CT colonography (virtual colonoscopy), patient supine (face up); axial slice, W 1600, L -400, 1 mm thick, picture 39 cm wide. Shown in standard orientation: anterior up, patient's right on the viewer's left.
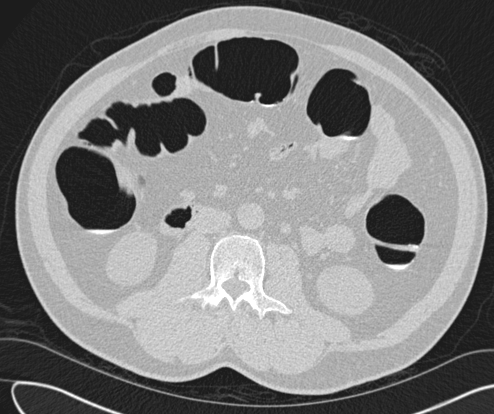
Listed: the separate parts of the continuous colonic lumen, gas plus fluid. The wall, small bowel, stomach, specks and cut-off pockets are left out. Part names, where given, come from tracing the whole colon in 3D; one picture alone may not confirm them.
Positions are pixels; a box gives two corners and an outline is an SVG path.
The slice lies about 5 cm above the top of the iliac crests. The open lumen of the colon shows in 6 places.
Ascending colon, on the patient's right, at x1=56 y1=147 x2=135 y2=233: 4.3 cm wide, under 5% fluid, contrast-tagged, about 340 HU, up to 4 mm deep, fluid at x1=87 y1=229 x2=113 y2=233. Cecum near the ascending colon, on the patient's right, at outline M181 98L198 106L205 123L200 133L188 132L186 143L175 151H170L160 141V149L154 155L141 152L132 126L124 142L114 138L110 145L95 144L79 136L96 119L105 120L118 130L115 121L106 113L113 104L150 107Z: 3.1 cm wide, filled with gas. Transverse colon, across the midline, at x1=193 y1=37 x2=297 y2=103: 4.3 cm wide, no fluid. Transverse colon, on the patient's left, at x1=307 y1=69 x2=370 y2=140: 4.2 cm wide, under 5% fluid, tagged bright, near 230 HU, up to 5 mm deep, fluid at x1=336 y1=134 x2=347 y2=140. Descending colon, on the patient's left, at x1=367 y1=195 x2=423 y2=243: 3.6 cm wide, gas-filled, no fluid. Descending colon, on the patient's left, at outline M376 246L402 252H410L414 255L407 262V265L404 268L395 269L389 267L387 263L380 258Z: 1.5 cm wide, fluid fills about 20%, contrast-tagged, about 430 HU, up to 5 mm deep, fluid at x1=387 y1=263 x2=407 y2=269.
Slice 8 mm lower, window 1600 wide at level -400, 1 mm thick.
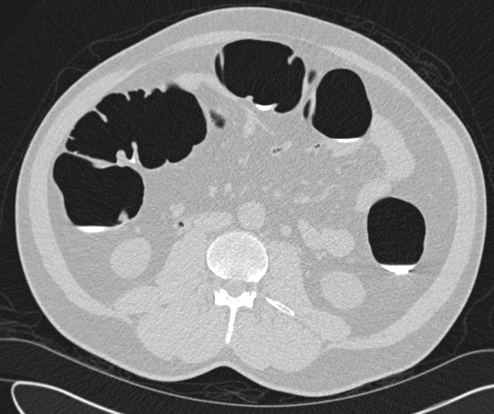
5 separate pieces of colon lumen.
Ascending colon, on the patient's right, at x1=53 y1=153 x2=143 y2=231: 4.6 cm wide, 5% of it is fluid, contrast-tagged, about 490 HU, up to 5 mm deep, fluid at x1=77 y1=225 x2=110 y2=231. Cecum near the ascending colon, on the patient's right, at x1=66 y1=86 x2=205 y2=168: 5.1 cm wide, filled with gas. Transverse colon, near the midline, at x1=215 y1=40 x2=304 y2=111: 4.3 cm wide, gas-filled; some tagged residue lies along the wall. Transverse colon, on the patient's left, at x1=313 y1=69 x2=371 y2=142: 4.3 cm wide, about 5% fluid, contrast-tagged, about 440 HU, up to 6 mm deep, fluid at x1=335 y1=135 x2=362 y2=142. Descending colon, on the patient's left, at x1=368 y1=198 x2=424 y2=273: 4.4 cm wide, fluid fills about 5%, tagged (1040 HU), up to 9 mm deep, fluid at x1=381 y1=263 x2=412 y2=273.
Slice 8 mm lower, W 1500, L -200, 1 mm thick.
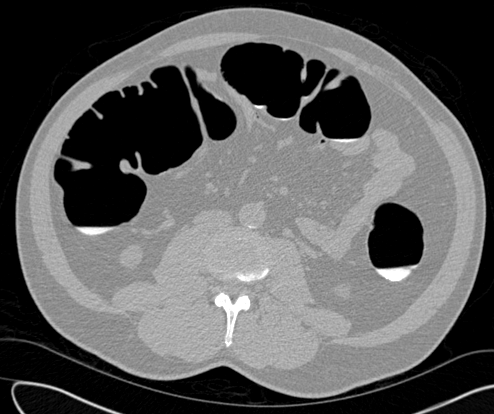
Colon lumen: 5 pieces.
Stretch from the ascending colon to the cecum, on the patient's right, at outline M169 66L178 70L186 87L199 126L200 144L180 164L158 173L143 168L137 150L136 167L121 158L119 170L135 175L145 186L137 212L113 229L95 234L81 231L67 215L64 189L54 175L58 159L67 161L71 171L93 166L61 153L70 130L88 110L98 119L103 118L93 104L106 93L117 91L124 98L123 89L135 86L141 96L144 82L156 89L158 85L151 74Z: 5.4 cm wide, a little fluid, contrast-tagged, about 500 HU, up to 7 mm deep, fluid at x1=77 y1=226 x2=114 y2=234. Cecum, near the midline, at outline M187 67L194 73L198 86L215 99L224 103L232 111L235 117V126L226 137L214 139L209 135L199 101L194 95L186 75Z: 2.3 cm wide, gas-filled, no fluid. Transverse colon, on the patient's left, at outline M246 43L275 45L283 52H295L302 59L299 71L302 83L307 77L309 61L317 60L324 65L316 85L299 97L294 114L274 116L266 104L253 103L225 79L221 70L223 57L229 49Z: 4.5 cm wide, gas, with bright residue at its wall. Transverse colon, on the patient's left, at outline M333 69L337 73L323 86V91L339 87L350 76L356 79L364 95L370 118L363 140L332 141L323 133L317 120L314 132L300 125L302 109L316 97L326 75Z: 4.0 cm wide, 5% of it is fluid, tagged (260 HU), fluid at x1=330 y1=134 x2=364 y2=142. Descending colon, on the patient's left, at x1=368 y1=203 x2=422 y2=280: 4.2 cm wide, fluid fills about 15%, contrast-tagged, about 650 HU, up to 13 mm deep, fluid at x1=376 y1=264 x2=415 y2=280.